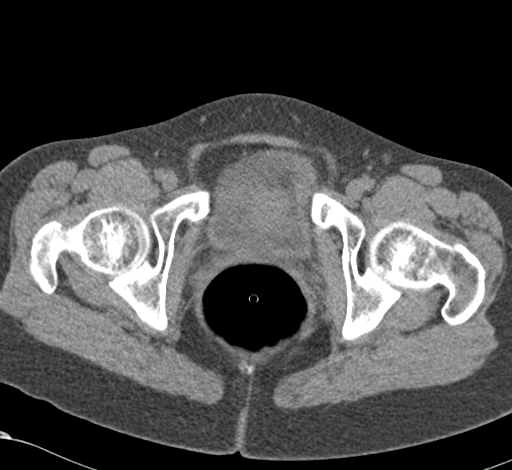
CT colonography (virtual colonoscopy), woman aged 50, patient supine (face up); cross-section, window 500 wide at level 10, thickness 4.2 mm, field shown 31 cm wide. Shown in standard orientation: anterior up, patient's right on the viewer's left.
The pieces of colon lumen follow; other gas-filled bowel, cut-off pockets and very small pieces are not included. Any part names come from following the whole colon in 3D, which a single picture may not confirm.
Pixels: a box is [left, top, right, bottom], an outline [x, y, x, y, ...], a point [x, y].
Height: about 16 cm below the top of the iliac crests. Colon lumen: one piece.
| Part | Side | Place | Width | Content |
| --- | --- | --- | --- | --- |
| loop of colon | near the midline | [205, 268, 303, 346] | 4.5 cm | gas only |
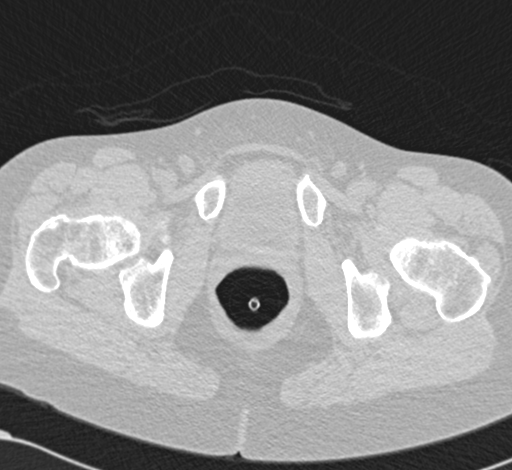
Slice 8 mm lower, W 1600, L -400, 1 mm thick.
Colon lumen: one piece.
| Part | Side | Place | Width | Content |
| --- | --- | --- | --- | --- |
| rectum | near the midline | [216, 269, 287, 328] | 3.5 cm | gas only |
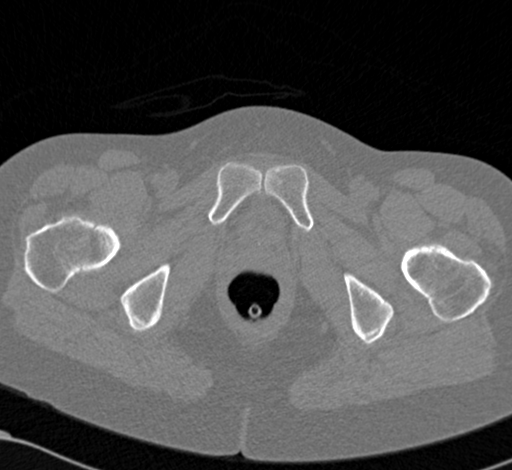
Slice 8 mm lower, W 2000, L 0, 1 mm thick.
Colon lumen: one piece.
| Part | Side | Place | Width | Content |
| --- | --- | --- | --- | --- |
| rectum | near the midline | [229, 274, 278, 317] | 1.8 cm | filled with gas |